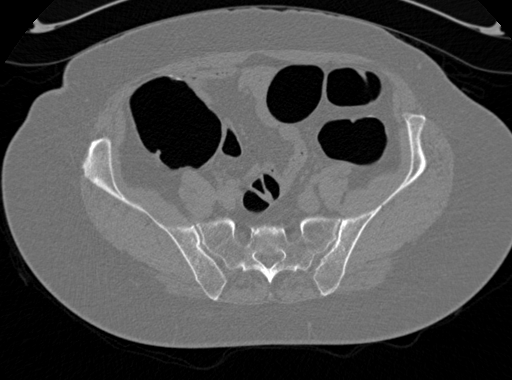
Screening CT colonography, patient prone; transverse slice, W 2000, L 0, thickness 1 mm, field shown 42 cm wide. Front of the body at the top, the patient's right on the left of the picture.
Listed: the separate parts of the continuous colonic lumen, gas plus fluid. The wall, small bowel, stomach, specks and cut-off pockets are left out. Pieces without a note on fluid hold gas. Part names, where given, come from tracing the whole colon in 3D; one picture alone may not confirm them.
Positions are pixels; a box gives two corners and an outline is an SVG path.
The slice lies about 5 cm below the top of the iliac crests. The open lumen of the colon shows in 4 places.
| Part | Side | Place | Width |
| --- | --- | --- | --- |
| cecum | on the patient's right | x1=130 y1=77 x2=220 y2=168 | 5.5 cm |
| sigmoid colon | on the patient's left | x1=267 y1=66 x2=322 y2=122 | 4.1 cm |
| junction of the sigmoid and descending colon | on the patient's left | x1=318 y1=118 x2=385 y2=163 | 3.5 cm |
| sigmoid colon | on the patient's left | x1=327 y1=68 x2=380 y2=105 | 3.0 cm |